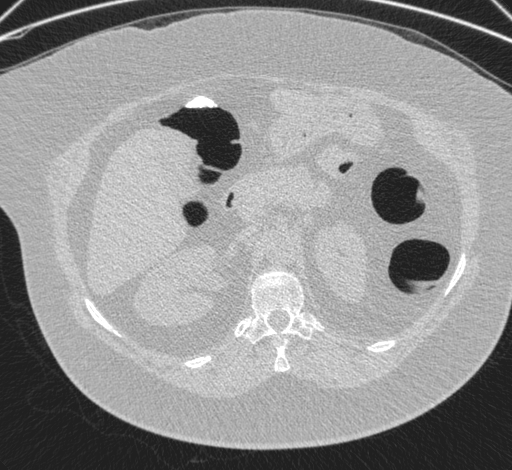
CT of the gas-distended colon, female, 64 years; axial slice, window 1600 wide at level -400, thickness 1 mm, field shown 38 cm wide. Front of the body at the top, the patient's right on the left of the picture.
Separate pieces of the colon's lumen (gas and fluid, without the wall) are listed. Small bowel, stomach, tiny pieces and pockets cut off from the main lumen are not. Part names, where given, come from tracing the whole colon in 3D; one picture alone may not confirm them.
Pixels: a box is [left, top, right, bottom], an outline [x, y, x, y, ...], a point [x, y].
Patient prone (face down): fluid settles along the anterior wall.
Height: about 14 cm above the iliac crests. Colon lumen: 5 pieces.
1. Transverse colon, on the patient's right: outline [197, 97, 211, 100, 217, 108, 230, 114, 236, 123, 238, 138, 229, 142, 232, 145, 238, 144, 240, 152, 235, 164, 227, 169, 204, 163, 197, 150, 197, 138, 161, 122]; 3.0 cm wide; about 10% fluid, tagged bright, near 1220 HU, up to 10 mm deep, fluid at [185, 97, 216, 109].
2. Transverse colon, on the patient's right: [184, 203, 206, 225]; 1.3 cm wide; gas only.
3. Transverse colon, on the patient's right: [200, 170, 219, 182]; 0.8 cm wide; filled with gas.
4. Transverse colon near the splenic flexure, on the patient's left: [372, 168, 423, 223]; 3.1 cm wide; filled with gas.
5. Descending colon near the splenic flexure, on the patient's left: [389, 240, 448, 291]; 2.9 cm wide; no fluid.